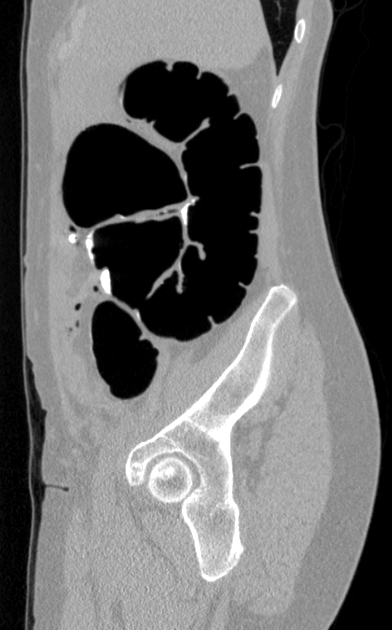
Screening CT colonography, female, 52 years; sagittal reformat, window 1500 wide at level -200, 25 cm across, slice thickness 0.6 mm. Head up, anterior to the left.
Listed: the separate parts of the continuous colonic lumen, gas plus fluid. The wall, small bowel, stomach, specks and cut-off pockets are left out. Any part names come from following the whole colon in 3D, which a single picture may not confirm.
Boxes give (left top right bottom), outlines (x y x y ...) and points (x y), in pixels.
Patient prone (face down): fluid settles along the anterior wall.
The plane lies 7 cm right of the midline. The open lumen of the colon shows in 3 places.
| Part | Place | Width | Content |
| --- | --- | --- | --- |
| cecum | (63 125 186 227) | 5.6 cm | gas-filled, no fluid |
| stretch from the right colic (hepatic) flexure to the upper cecum or lowest ascending colon | outline (158 61 169 72 176 62 189 62 197 68 197 80 205 72 219 78 225 95 237 103 232 119 243 113 250 118 258 148 256 161 238 167 260 172 259 211 249 212 257 219 248 230 256 235 252 277 247 284 238 281 245 292 227 318 218 323 207 315 209 328 189 339 154 333 138 308 105 292 100 279 109 268 90 262 86 247 88 237 94 239 89 249 96 246 96 230 107 225 178 218 181 247 146 300 174 271 175 292 183 292 182 258 189 245 200 260 206 258 204 244 190 238 189 219 182 216 184 205 193 207 200 198 190 191 182 156 187 142 211 125 210 117 174 141 157 130 154 119 131 116 124 106 127 78) | 4.0 cm | a little fluid, tagged (1510 HU), up to 8 mm deep, fluid at (182 205 188 219), (86 237 95 264) and (100 269 111 293) |
| sigmoid colon | (92 301 157 397) | 3.4 cm | no fluid |